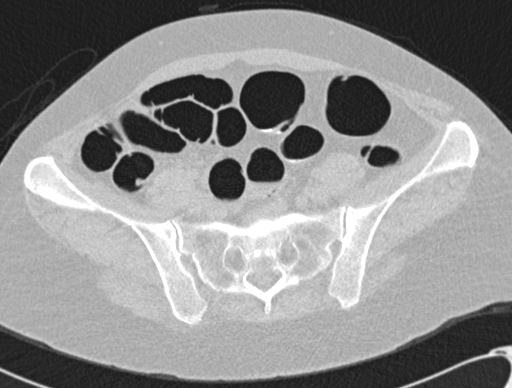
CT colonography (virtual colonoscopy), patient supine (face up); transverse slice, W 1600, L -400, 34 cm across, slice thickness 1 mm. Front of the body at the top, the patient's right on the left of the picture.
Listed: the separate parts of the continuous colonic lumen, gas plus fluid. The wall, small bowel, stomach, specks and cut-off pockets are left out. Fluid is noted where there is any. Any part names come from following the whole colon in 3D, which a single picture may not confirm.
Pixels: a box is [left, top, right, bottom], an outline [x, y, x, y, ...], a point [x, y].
Level: about 5 cm below the iliac crests. The open lumen of the colon shows in 4 places.
| Part | Side | Place | Width | Content |
| --- | --- | --- | --- | --- |
| transverse colon | near the midline | [240, 72, 303, 132] | 3.5 cm | a little fluid, tagged bright, near 210 HU, up to 5 mm deep, fluid at [261, 126, 277, 132] |
| sigmoid colon | on the patient's left | [284, 126, 322, 158] | 2.0 cm | gas |
| transverse colon | on the patient's left | [326, 76, 389, 135] | 3.7 cm | gas |
| sigmoid-descending junction | on the patient's left | [368, 146, 397, 165] | 1.2 cm | gas |
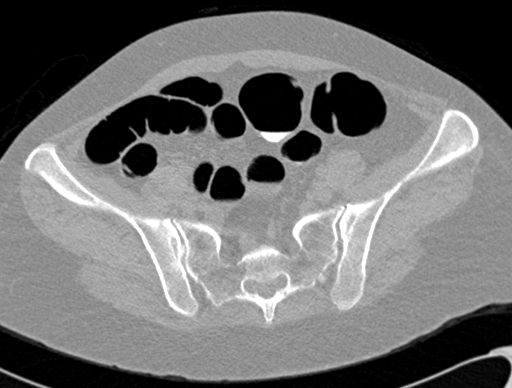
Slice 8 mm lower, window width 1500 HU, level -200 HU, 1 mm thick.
The open lumen of the colon shows in 3 places.
| Part | Side | Place | Width | Content |
| --- | --- | --- | --- | --- |
| transverse colon | near the midline | [239, 74, 302, 141] | 3.7 cm | about 10% fluid, tagged bright, near 680 HU, up to 8 mm deep, fluid at [259, 130, 289, 141] |
| sigmoid colon | on the patient's left | [283, 131, 320, 160] | 1.6 cm | gas |
| transverse colon | on the patient's left | [311, 73, 385, 135] | 3.3 cm | gas |
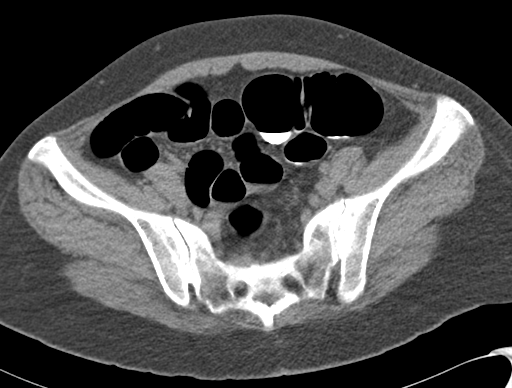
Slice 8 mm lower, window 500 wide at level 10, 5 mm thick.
The open lumen of the colon shows in 4 places.
| Part | Side | Place | Width | Content |
| --- | --- | --- | --- | --- |
| sigmoid colon | near the midline | [231, 208, 258, 230] | 1.4 cm | gas |
| transverse colon | near the midline | [243, 76, 303, 143] | 3.4 cm | fluid fills about 10%, tagged bright, near 670 HU, up to 10 mm deep, fluid at [260, 129, 289, 143] |
| sigmoid colon | on the patient's left | [287, 136, 325, 160] | 1.5 cm | gas |
| transverse colon | on the patient's left | [305, 73, 381, 134] | 3.5 cm | gas, with bright residue at its wall |